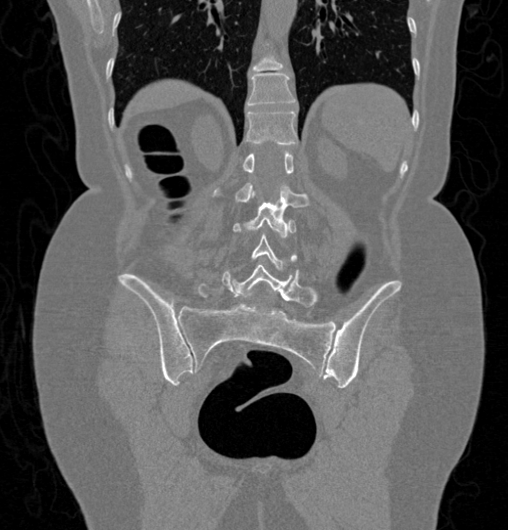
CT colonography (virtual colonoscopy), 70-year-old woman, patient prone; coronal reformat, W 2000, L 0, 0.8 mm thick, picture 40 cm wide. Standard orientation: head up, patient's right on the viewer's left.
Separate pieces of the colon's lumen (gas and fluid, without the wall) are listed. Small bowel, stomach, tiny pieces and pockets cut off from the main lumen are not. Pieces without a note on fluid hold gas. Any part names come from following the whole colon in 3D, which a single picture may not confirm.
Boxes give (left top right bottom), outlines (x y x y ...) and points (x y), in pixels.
Colon lumen: 5 pieces.
1. Ascending colon near the right colic (hepatic) flexure, on the patient's right: (139 125 176 151); 2.0 cm wide.
2. Ascending colon near the right colic (hepatic) flexure, on the patient's right: (145 156 182 173); 1.4 cm wide.
3. Ascending colon, on the patient's right: (160 176 188 196); 1.6 cm wide.
4. Stretch from the rectum to the sigmoid colon, across the midline: (198 351 315 458); 4.8 cm wide.
5. Descending colon near the sigmoid colon, on the patient's left: outline (357 249 360 249 362 253 363 264 356 277 349 284 348 288 343 290 338 283 339 273 350 255); 1.3 cm wide.